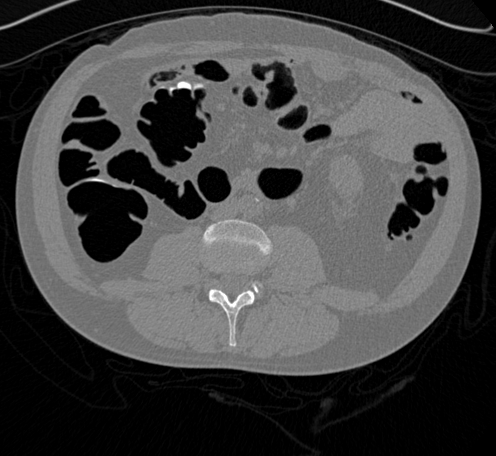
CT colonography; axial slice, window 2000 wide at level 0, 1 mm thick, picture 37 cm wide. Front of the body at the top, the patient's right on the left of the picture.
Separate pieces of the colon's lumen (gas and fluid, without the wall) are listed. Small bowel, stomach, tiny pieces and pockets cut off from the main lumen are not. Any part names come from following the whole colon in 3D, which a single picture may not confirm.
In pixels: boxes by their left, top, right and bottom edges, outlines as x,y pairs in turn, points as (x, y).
The fluid lies against the front wall of the bowel, so the patient is prone (lying on the front).
The slice lies about 2 cm above the top of the iliac crests. 3 separate pieces of colon lumen.
1. Ascending colon, on the patient's right: (l=68, t=182, r=146, b=261); 3.7 cm wide; gas-filled; some tagged residue lies along the wall.
2. Transverse colon, on the patient's right: (l=138, t=81, r=204, b=165); 3.4 cm wide; fluid fills about 5%, tagged (790 HU), up to 9 mm deep, fluid at (l=168, t=81, r=202, b=92).
3. Descending colon, on the patient's left: outline (425,178,429,178,433,182,445,178,447,183,445,193,440,194,437,187,433,185,431,187,433,199,431,209,427,213,421,213,412,207,411,210,419,219,418,223,414,227,409,225,406,231,402,228,399,234,391,231,388,235,388,225,397,206,399,204,408,205,403,193,405,184,409,180,419,183); 1.9 cm wide; filled with gas.